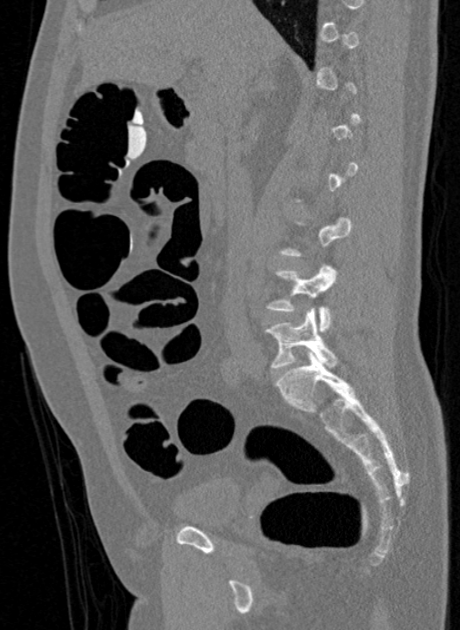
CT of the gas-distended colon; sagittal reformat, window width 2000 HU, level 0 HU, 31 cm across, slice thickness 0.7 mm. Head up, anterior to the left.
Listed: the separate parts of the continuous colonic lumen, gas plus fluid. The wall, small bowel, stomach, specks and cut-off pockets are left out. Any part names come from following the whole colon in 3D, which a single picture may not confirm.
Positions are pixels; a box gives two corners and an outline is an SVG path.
The fluid lies against the posterior wall of the bowel, so the patient is supine (face up).
The plane lies 3 cm right of the midline. Colon lumen: 7 pieces.
Transverse colon at x1=54 y1=210 x2=128 y2=289: 4.4 cm wide, gas, with bright residue at its wall. Transverse colon running into the right colic (hepatic) flexure at x1=57 y1=84 x2=145 y2=202: 4.3 cm wide, fluid fills about 10%, contrast-tagged, about 740 HU, up to 16 mm deep, fluid at x1=123 y1=110 x2=145 y2=167. Sigmoid colon at outline M155 421L159 422L168 434V438L161 442V446L166 448L173 445L177 449L174 460L181 465L177 472L166 478L145 470L129 456L124 446L129 436L127 432L129 428L134 424L146 425Z: 2.4 cm wide, gas-filled, no fluid. Sigmoid colon at x1=129 y1=405 x2=157 y2=417: 0.9 cm wide, gas only. Sigmoid colon at x1=178 y1=400 x2=233 y2=453: 3.5 cm wide, gas only. Upper rectum or lowest sigmoid colon at outline M257 427L280 428L296 434L325 460L333 474L331 479L324 483H295L267 457H249L246 453L247 438L252 429Z: 2.7 cm wide, gas only. Rectum at x1=261 y1=492 x2=368 y2=546: 3.6 cm wide, 5% of it is fluid, tagged (220 HU), up to 7 mm deep, fluid at x1=358 y1=501 x2=368 y2=537.